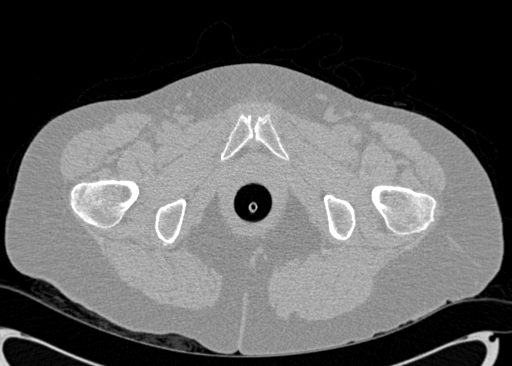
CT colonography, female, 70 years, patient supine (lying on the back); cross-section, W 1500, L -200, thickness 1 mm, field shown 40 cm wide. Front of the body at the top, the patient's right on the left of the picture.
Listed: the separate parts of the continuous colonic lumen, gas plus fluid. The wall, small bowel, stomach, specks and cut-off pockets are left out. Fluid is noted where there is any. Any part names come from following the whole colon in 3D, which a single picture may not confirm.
Boxes give (left top right bottom), outlines (x y x y ...) and points (x y), in pixels.
Level: about 17 cm below the top of the iliac crests. Colon lumen: one piece.
1. Rectum, near the midline: (235 184 271 220); 2.8 cm wide.